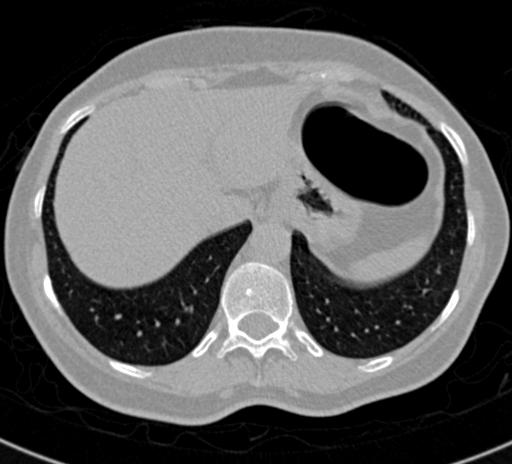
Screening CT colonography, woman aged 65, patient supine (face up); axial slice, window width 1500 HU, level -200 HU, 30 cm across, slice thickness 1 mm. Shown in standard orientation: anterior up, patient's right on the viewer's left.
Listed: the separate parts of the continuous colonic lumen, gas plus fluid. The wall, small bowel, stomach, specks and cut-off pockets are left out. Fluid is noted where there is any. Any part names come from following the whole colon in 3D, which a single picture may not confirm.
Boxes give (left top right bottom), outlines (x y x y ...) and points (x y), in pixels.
Height: about 16 cm above the iliac crests. Colon lumen: one piece.
1. Left colic (splenic) flexure, on the patient's left: (303 106 427 204); 4.1 cm wide.